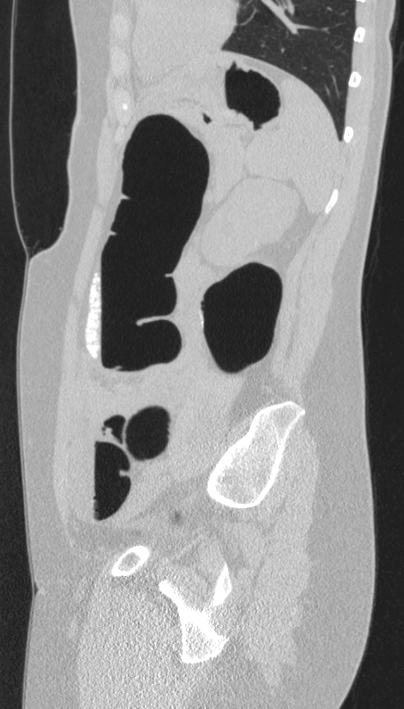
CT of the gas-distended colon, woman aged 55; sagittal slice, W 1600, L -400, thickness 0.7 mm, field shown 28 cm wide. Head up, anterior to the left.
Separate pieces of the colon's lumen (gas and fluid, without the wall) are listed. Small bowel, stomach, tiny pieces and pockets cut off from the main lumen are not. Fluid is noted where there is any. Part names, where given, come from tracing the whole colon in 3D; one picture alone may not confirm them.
In pixels: boxes by their left, top, right and bottom edges, outlines as x,y pairs in turn, points as (x, y).
Position: prone (lying on the front), as the fluid layers on the front side.
The plane lies 6 cm left of the midline. Colon lumen: 4 pieces.
| Part | Place | Width | Content |
| --- | --- | --- | --- |
| colonic loop | (l=68, t=435, r=129, b=519) | 3.3 cm | 40% of it is fluid, not tagged, about 0 HU, up to 22 mm deep, fluid at (l=68, t=435, r=99, b=502) |
| colonic loop | outline (157,115,173,118,200,142,208,165,197,219,174,268,164,274,174,286,172,310,134,322,140,327,144,323,168,321,176,328,180,344,168,361,131,370,121,369,120,364,105,367,91,356,86,346,90,292,94,279,102,277,104,248,110,236,117,233,112,226,119,205,130,198,123,192,128,142,143,119) | 5.9 cm | fluid fills about 5%, tagged bright, near 380 HU, up to 13 mm deep, fluid at (l=85, t=277, r=102, b=362) |
| colonic loop | (l=126, t=407, r=167, b=458) | 2.8 cm | gas |
| colonic loop | (l=202, t=263, r=281, b=371) | 5.0 cm | gas |